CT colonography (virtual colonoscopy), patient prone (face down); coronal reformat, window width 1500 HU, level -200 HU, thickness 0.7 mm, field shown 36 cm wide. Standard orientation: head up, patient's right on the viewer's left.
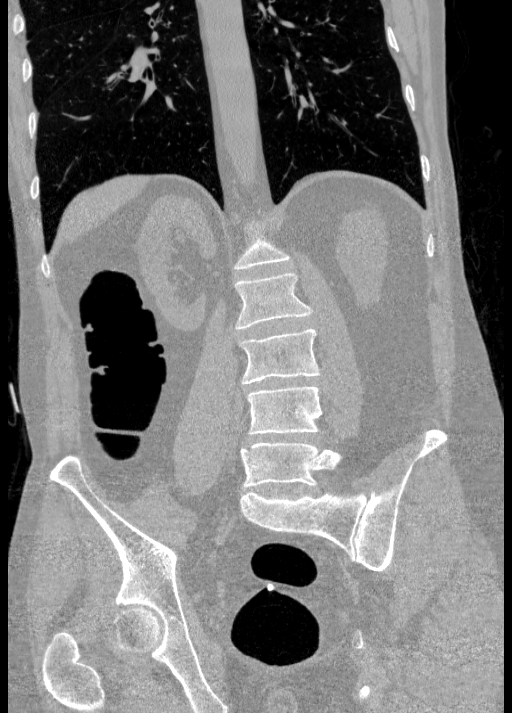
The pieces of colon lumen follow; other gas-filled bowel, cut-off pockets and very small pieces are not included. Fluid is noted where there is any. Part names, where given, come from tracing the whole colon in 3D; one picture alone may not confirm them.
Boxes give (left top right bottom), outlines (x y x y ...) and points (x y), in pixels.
The open lumen of the colon shows in 4 places.
1. Hepatic flexure running into the ascending colon, on the patient's right: (80 271 165 430); 4.3 cm wide.
2. Ascending colon near the cecum, on the patient's right: (97 433 138 458); 1.6 cm wide.
3. Rectum, near the midline: (231 588 318 665); 4.8 cm wide; gas-filled; some tagged residue lies along the wall.
4. Upper rectum or lowest sigmoid colon, near the midline: (251 543 316 586); 2.6 cm wide.